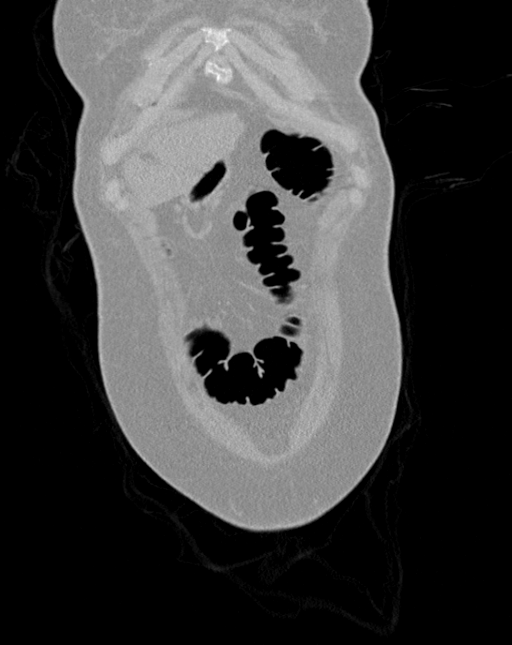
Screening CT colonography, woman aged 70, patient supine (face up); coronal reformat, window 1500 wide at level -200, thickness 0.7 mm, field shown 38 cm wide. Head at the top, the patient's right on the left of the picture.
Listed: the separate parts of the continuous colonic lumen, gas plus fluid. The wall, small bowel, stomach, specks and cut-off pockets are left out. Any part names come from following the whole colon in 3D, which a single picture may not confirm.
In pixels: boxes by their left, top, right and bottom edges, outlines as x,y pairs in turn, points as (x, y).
Colon lumen: 3 pieces.
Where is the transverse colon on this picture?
Near the midline, outline (204,331,217,332,228,342,227,355,216,362,222,363,225,371,233,356,247,353,260,378,265,370,258,362,264,360,256,357,255,346,275,336,284,339,289,348,294,343,301,351,293,367,295,377,287,377,282,390,274,387,271,398,267,396,256,404,248,395,244,403,219,401,205,385,213,369,202,374,197,368,196,359,204,350,191,355,194,344,191,334), 2.5 cm wide, gas-filled, no fluid; near the midline, outline (264,191,272,193,276,198,276,204,270,209,283,216,281,223,271,226,280,228,283,237,270,243,285,246,285,250,275,256,291,257,286,267,298,272,296,279,287,282,287,295,283,297,272,290,282,285,264,283,265,279,275,273,262,273,259,270,262,265,260,262,254,263,248,256,254,249,252,244,247,245,244,241,245,235,255,227,251,224,250,216,246,217,244,228,239,229,234,224,237,212,248,214,246,205,249,197), 1.8 cm wide, filled with gas; on the patient's left, (l=261, t=130, r=331, b=198), 3.1 cm wide, gas-filled, no fluid.